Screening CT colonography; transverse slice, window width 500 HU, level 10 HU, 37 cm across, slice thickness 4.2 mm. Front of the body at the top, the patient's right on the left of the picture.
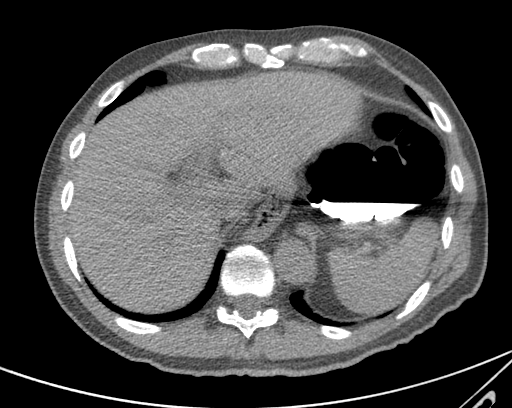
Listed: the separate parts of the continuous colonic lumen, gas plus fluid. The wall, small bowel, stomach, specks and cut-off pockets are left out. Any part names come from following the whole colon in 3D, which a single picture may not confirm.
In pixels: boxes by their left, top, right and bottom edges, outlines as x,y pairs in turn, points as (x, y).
Patient supine: fluid settles along the posterior wall.
Height: about 20 cm above the top of the iliac crests. The open lumen of the colon shows in 2 places.
1. Loop of colon, on the patient's left: outline (410,123,432,136,433,145,440,148,443,176,435,194,399,215,382,219,348,221,312,204,309,196,315,189,314,168,322,156,330,152,333,157,340,147,361,146,369,151,370,163,377,165,376,152,388,148,405,168,409,161,400,149,410,149,414,141,397,139); 4.7 cm wide; fluid fills about 20%, contrast-tagged, about 1130 HU, up to 20 mm deep, fluid at (l=312, t=194, r=419, b=221).
2. Loop of colon, on the patient's left: (l=380, t=117, r=404, b=137); 1.2 cm wide; gas-filled, no fluid.